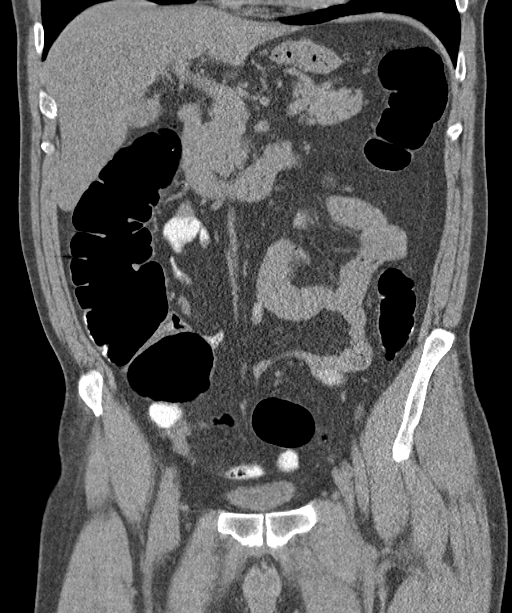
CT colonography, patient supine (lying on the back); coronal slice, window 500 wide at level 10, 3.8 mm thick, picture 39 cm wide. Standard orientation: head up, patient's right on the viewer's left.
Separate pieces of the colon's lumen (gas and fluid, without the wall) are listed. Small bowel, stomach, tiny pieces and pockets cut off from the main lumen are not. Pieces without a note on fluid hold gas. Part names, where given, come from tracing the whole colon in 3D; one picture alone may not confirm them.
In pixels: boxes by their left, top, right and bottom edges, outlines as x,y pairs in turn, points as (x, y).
The open lumen of the colon shows in 6 places.
1. Ascending colon, on the patient's right: outline (166,130,178,139,174,171,155,190,154,204,146,203,146,220,125,218,140,224,131,235,145,228,150,236,150,254,129,265,135,273,150,263,159,266,166,311,126,363,117,363,109,352,113,345,96,343,90,330,87,315,94,307,83,307,77,296,76,290,91,282,76,284,71,268,73,260,89,260,73,254,74,236,108,235,77,229,73,217,91,185,106,184,100,173,120,151,131,151,149,134,165,140); 5.2 cm wide; gas-filled; some tagged residue lies along the wall.
2. Cecum, on the patient's right: (l=129, t=333, r=212, b=401); 4.7 cm wide.
3. Sigmoid colon, near the midline: (l=253, t=399, r=312, b=445); 3.2 cm wide.
4. Descending colon, on the patient's left: (l=365, t=140, r=409, b=168); 1.7 cm wide.
5. Descending colon running into the splenic flexure, on the patient's left: (l=377, t=50, r=446, b=147); 3.8 cm wide.
6. Sigmoid colon near the descending colon, on the patient's left: (l=379, t=269, r=414, b=348); 2.4 cm wide.